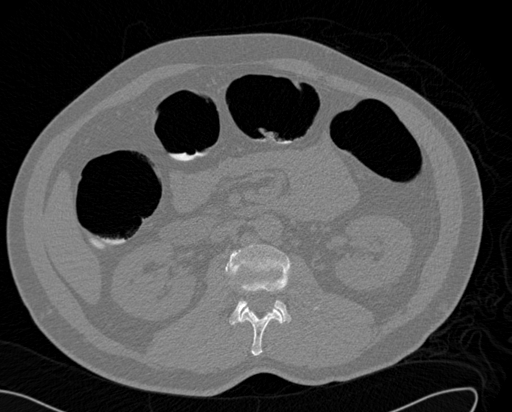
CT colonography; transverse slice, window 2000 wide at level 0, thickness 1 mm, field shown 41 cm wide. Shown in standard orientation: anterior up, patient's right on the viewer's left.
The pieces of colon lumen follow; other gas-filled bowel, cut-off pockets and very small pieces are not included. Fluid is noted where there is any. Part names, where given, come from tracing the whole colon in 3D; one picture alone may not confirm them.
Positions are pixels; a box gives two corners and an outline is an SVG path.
Position: supine, as the fluid layers on the posterior side.
Level: about 8 cm above the iliac crests. Colon lumen: 4 pieces.
1. Colon, on the patient's right: x1=77 y1=151 x2=161 y2=247; 5.8 cm wide; fluid fills about 5%, tagged bright, near 300 HU, up to 13 mm deep, fluid at x1=89 y1=232 x2=125 y2=247.
2. Colon, on the patient's right: x1=155 y1=91 x2=218 y2=160; 4.7 cm wide; fluid fills about 5%, contrast-tagged, about 740 HU, up to 10 mm deep, fluid at x1=170 y1=149 x2=205 y2=160.
3. Colon, near the midline: x1=226 y1=75 x2=319 y2=144; 4.2 cm wide; under 5% fluid, tagged (330 HU), up to 6 mm deep, fluid at x1=279 y1=138 x2=293 y2=144.
4. Colon, on the patient's left: outline M368 99L386 105L419 149L420 167L408 180L397 181L377 173L350 150L339 147L331 137L332 120Z; 4.6 cm wide.